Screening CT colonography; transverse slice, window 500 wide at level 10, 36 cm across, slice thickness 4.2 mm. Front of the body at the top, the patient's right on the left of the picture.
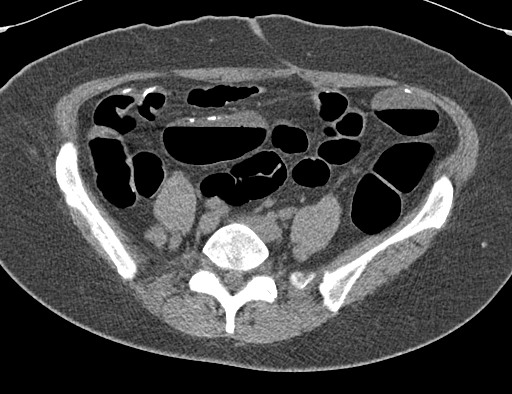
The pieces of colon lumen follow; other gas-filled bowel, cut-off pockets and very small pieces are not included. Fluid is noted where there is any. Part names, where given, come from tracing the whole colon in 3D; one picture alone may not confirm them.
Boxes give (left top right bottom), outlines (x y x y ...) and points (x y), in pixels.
The fluid lies against the front wall of the bowel, so the patient is prone.
The slice lies about 2 cm below the iliac crests. 5 separate pieces of colon lumen.
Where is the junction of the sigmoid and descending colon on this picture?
On the patient's left, (352 175 399 231), 3.0 cm wide; on the patient's left, (375 144 430 191), 2.8 cm wide.
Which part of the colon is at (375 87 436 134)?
Sigmoid colon, 3.2 cm wide, fluid fills about 55%, not tagged, about 30 HU, up to 18 mm deep, fluid at (375 87 436 112).
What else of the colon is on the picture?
Cecum, on the patient's right, outline (98 136 104 137 100 138 102 140 116 141 120 147 120 153 113 158 120 160 127 167 127 186 134 197 129 204 119 205 112 201 99 185 97 167 103 163 95 160 92 149 92 142), 2.1 cm wide.
Sigmoid colon, near the midline, (164 116 263 163), 3.0 cm wide, about 20% fluid, not tagged, about 10 HU, up to 10 mm deep, fluid at (167 116 263 129).